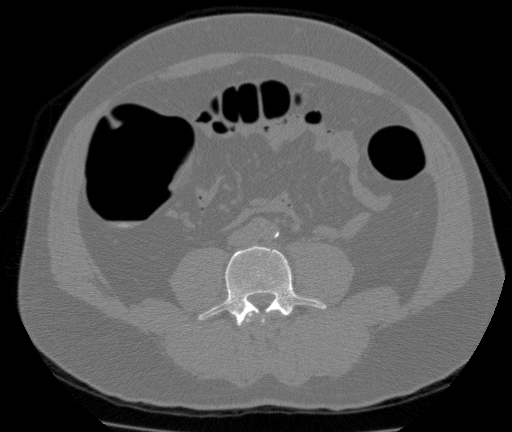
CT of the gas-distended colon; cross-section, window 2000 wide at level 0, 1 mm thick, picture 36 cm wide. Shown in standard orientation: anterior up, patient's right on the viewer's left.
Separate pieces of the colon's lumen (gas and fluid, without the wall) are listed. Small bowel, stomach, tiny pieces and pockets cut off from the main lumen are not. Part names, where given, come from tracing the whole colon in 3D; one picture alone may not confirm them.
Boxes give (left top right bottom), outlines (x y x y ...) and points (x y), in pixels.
The fluid lies against the posterior wall of the bowel, so the patient is supine.
Level: about 1 cm above the top of the iliac crests. The open lumen of the colon shows in 4 places.
1. Cecum near the ascending colon, on the patient's right: (86 104 193 227); 5.9 cm wide; under 5% fluid, untagged (60 HU), up to 6 mm deep, fluid at (107 220 140 227).
2. Transverse colon, near the midline: (223 84 257 122); 1.8 cm wide; gas-filled, no fluid.
3. Transverse colon, near the midline: (261 81 289 118); 1.9 cm wide; gas-filled, no fluid.
4. Descending colon, on the patient's left: (368 126 424 179); 3.5 cm wide; no fluid.